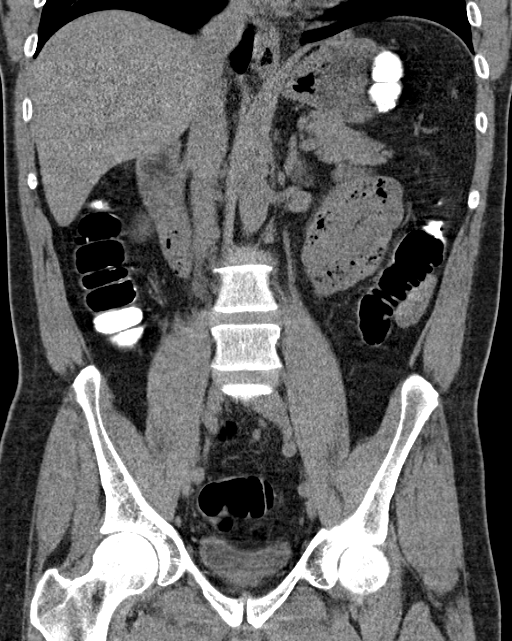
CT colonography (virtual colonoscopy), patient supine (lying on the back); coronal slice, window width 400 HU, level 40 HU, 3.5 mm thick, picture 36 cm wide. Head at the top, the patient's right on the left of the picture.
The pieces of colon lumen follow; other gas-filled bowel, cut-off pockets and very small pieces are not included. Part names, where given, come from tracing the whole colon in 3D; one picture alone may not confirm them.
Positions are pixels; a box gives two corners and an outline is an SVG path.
Colon lumen: 11 pieces.
Ascending colon, on the patient's right, at x1=78 y1=242 x2=122 y2=271: 1.6 cm wide, no fluid. Ascending colon, on the patient's right, at x1=82 y1=215 x2=117 y2=237: 1.5 cm wide, gas-filled, no fluid. Ascending colon, on the patient's right, at outline M111 269L112 272L114 270L123 269L124 273L121 276L115 277L114 279L102 283L95 284L94 286H86L84 281L85 277L109 272Z: 0.8 cm wide, gas-filled, no fluid. Upper cecum or lowest ascending colon, on the patient's right, at outline M125 282L130 284L133 292V296L130 301L103 307L102 309L98 310H95L89 304L88 297L91 293Z: 1.4 cm wide, no fluid. Upper cecum or lowest ascending colon, on the patient's right, at outline M126 307L137 308L140 313V318L133 324L110 328L108 330L110 333H108L107 329H97L95 322L97 316L109 310H116L117 308Z: 1.4 cm wide, fluid-filled, almost no gas, tagged bright, near 740 HU. Upper cecum or lowest ascending colon, on the patient's right, at x1=111 y1=328 x2=140 y2=344: 1.0 cm wide, filled with fluid, tagged bright, near 780 HU. Sigmoid colon, near the midline, at x1=200 y1=479 x2=262 y2=513: 1.8 cm wide, gas only. Descending colon, on the patient's left, at x1=361 y1=297 x2=390 y2=342: 1.4 cm wide, gas-filled, no fluid. Descending colon running into the splenic flexure, on the patient's left, at x1=370 y1=52 x2=403 y2=111: 2.1 cm wide, fluid-filled, almost no gas, tagged (780 HU). Descending colon, on the patient's left, at outline M416 231L439 242L440 258L437 261L427 262L430 269L423 273L421 279L417 275L414 277L416 284L406 279L404 283L408 287L403 288L401 296H398L383 288L381 283L385 272L398 266L397 252L405 238Z: 2.2 cm wide, filled with gas. Descending colon, on the patient's left, at x1=426 y1=223 x2=441 y2=238: 0.8 cm wide, fluid-filled, almost no gas, contrast-tagged, about 1210 HU.